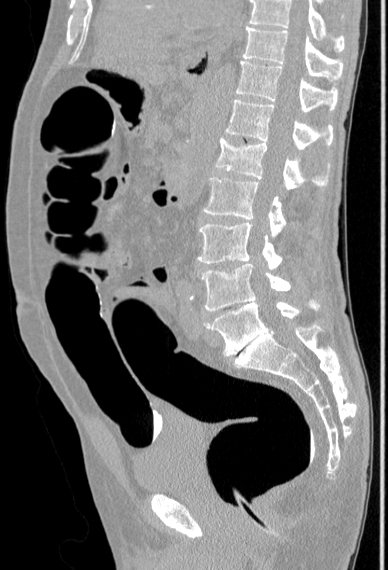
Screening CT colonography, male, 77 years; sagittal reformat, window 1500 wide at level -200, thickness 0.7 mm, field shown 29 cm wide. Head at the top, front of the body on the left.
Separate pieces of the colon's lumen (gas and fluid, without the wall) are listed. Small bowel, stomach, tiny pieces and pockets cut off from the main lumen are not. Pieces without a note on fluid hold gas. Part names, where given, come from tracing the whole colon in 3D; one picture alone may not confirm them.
Pixels: a box is [left, top, right, bottom], an outline [x, y, x, y, ...], a point [x, y].
The fluid lies against the posterior wall of the bowel, so the patient is supine (lying on the back).
The plane lies in the midline. Colon lumen: 4 pieces.
Transverse colon at [41, 86, 115, 152]: 4.4 cm wide. Sigmoid colon at outline [59, 263, 76, 268, 93, 283, 99, 317, 148, 406, 161, 417, 161, 428, 147, 445, 134, 446, 125, 439, 119, 423, 102, 410, 60, 342, 46, 302, 46, 289]: 3.8 cm wide, under 5% fluid, contrast-tagged, about 1360 HU, up to 9 mm deep, fluid at [151, 408, 162, 440]. Transverse colon at [47, 153, 105, 255]: 2.5 cm wide. Stretch from the rectum to the sigmoid colon at outline [128, 300, 147, 305, 167, 326, 175, 338, 174, 353, 184, 352, 210, 369, 287, 394, 312, 431, 313, 462, 250, 501, 233, 486, 236, 504, 223, 499, 208, 469, 210, 445, 225, 427, 259, 419, 249, 415, 212, 422, 201, 420, 148, 390, 127, 361, 112, 323, 115, 308]: 5.1 cm wide, a little fluid, contrast-tagged, about 810 HU, up to 4 mm deep, fluid at [309, 436, 314, 462].